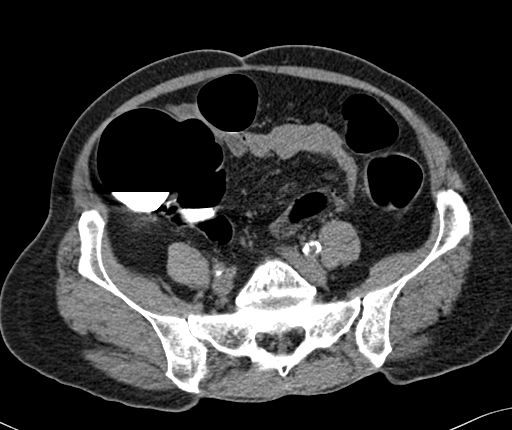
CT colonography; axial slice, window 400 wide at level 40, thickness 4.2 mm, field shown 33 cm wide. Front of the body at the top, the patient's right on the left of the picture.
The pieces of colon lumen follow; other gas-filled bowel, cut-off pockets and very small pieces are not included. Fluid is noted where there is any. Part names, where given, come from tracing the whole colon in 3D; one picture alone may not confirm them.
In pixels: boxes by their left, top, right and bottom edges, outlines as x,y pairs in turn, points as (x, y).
Patient supine: fluid settles along the posterior wall.
The slice lies about 4 cm below the iliac crests. 5 separate pieces of colon lumen.
1. Loop of colon, on the patient's right: (l=99, t=110, r=222, b=218); 5.6 cm wide; 10% of it is fluid, tagged bright, near 1700 HU, up to 14 mm deep, fluid at (l=112, t=190, r=167, b=210) and (l=184, t=206, r=210, b=218).
2. Loop of colon, near the midline: (l=199, t=75, r=255, b=130); 3.3 cm wide.
3. Loop of colon, on the patient's left: (l=297, t=196, r=321, b=212); 1.0 cm wide.
4. Loop of colon, on the patient's left: (l=345, t=97, r=396, b=151); 2.5 cm wide.
5. Loop of colon, on the patient's left: (l=369, t=157, r=420, b=205); 2.6 cm wide.
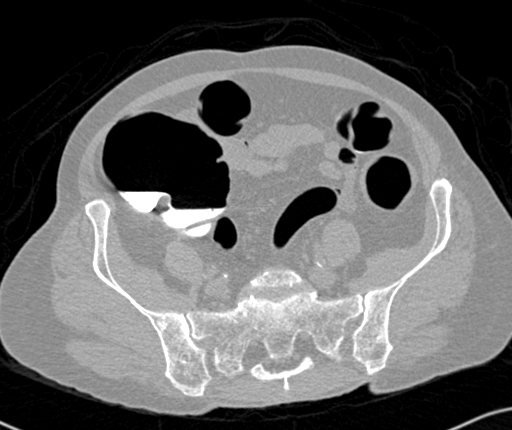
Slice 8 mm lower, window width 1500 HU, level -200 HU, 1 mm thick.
The open lumen of the colon shows in 6 places.
1. Loop of colon, on the patient's right: (l=103, t=113, r=228, b=237); 5.4 cm wide; about 15% fluid, tagged bright, near 890 HU, up to 21 mm deep, fluid at (l=121, t=191, r=166, b=212) and (l=170, t=205, r=223, b=237).
2. Loop of colon, near the midline: (l=200, t=81, r=249, b=135); 2.8 cm wide.
3. Loop of colon, on the patient's left: outline (320,187,327,188,334,193,335,202,333,206,329,210,307,219,281,246,278,246,275,243,274,234,283,213,299,196); 1.6 cm wide.
4. Loop of colon, on the patient's left: (l=338, t=115, r=349, b=137); 0.6 cm wide.
5. Loop of colon, on the patient's left: (l=352, t=102, r=390, b=150); 2.1 cm wide.
6. Loop of colon, on the patient's left: (l=367, t=157, r=409, b=208); 2.7 cm wide.
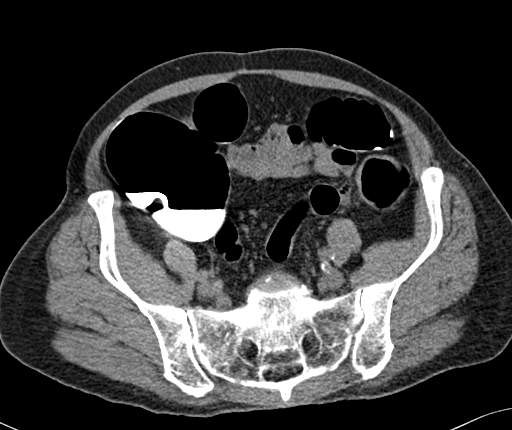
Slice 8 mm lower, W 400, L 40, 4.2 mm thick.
6 separate pieces of colon lumen.
1. Loop of colon, on the patient's right: (l=107, t=113, r=228, b=241); 5.3 cm wide; 20% of it is fluid, tagged (1080 HU), fluid at outline (128,191,161,192,165,194,167,205,172,208,221,207,221,225,213,236,205,240,183,239,165,228,162,198,155,197,147,205,137,206,132,202).
2. Loop of colon, on the patient's right: (l=196, t=84, r=246, b=140); 3.2 cm wide.
3. Loop of colon, near the midline: outline (290,216,293,216,296,220,292,231,288,235,287,250,283,258,276,259,270,255,268,251,268,245,281,222); 1.3 cm wide.
4. Loop of colon, on the patient's left: (l=309, t=99, r=389, b=148); 2.8 cm wide; gas-filled; some tagged residue lies along the wall.
5. Loop of colon, on the patient's left: (l=312, t=186, r=337, b=212); 1.6 cm wide.
6. Loop of colon, on the patient's left: (l=363, t=160, r=399, b=203); 2.3 cm wide.